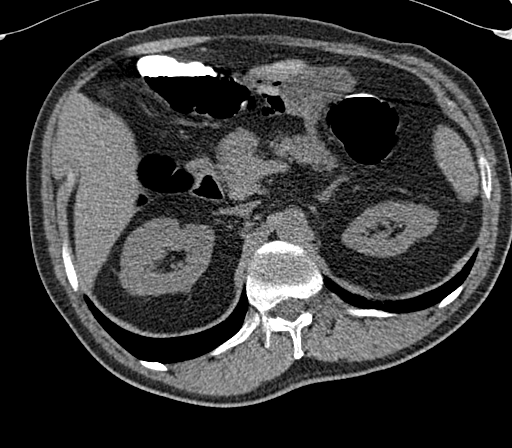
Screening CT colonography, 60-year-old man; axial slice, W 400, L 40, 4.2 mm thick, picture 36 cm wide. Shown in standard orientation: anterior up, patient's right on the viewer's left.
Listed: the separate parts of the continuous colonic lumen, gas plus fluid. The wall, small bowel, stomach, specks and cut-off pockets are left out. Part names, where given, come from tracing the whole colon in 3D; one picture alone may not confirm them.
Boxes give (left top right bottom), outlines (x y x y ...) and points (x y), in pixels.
Position: prone, as the fluid layers on the anterior side.
Height: about 13 cm above the iliac crests. Colon lumen: 3 pieces.
1. Loop of colon, on the patient's right: outline (156 159 165 160 172 165 172 169 166 178 167 180 170 180 177 173 182 173 187 179 185 186 177 189 160 190 149 184 143 176 145 170 144 167 147 162); 1.7 cm wide; no fluid.
2. Loop of colon, on the patient's right: outline (149 56 167 57 182 64 199 63 213 71 216 81 226 79 230 84 233 82 243 88 246 95 230 115 198 111 197 104 192 104 188 110 176 108 150 83 156 82 157 78 146 78 145 57); 3.1 cm wide; fluid fills about 30%, tagged (920 HU), up to 17 mm deep, fluid at (145 56 215 79).
3. Loop of colon, on the patient's left: (333 94 396 162); 3.7 cm wide; filled with gas.